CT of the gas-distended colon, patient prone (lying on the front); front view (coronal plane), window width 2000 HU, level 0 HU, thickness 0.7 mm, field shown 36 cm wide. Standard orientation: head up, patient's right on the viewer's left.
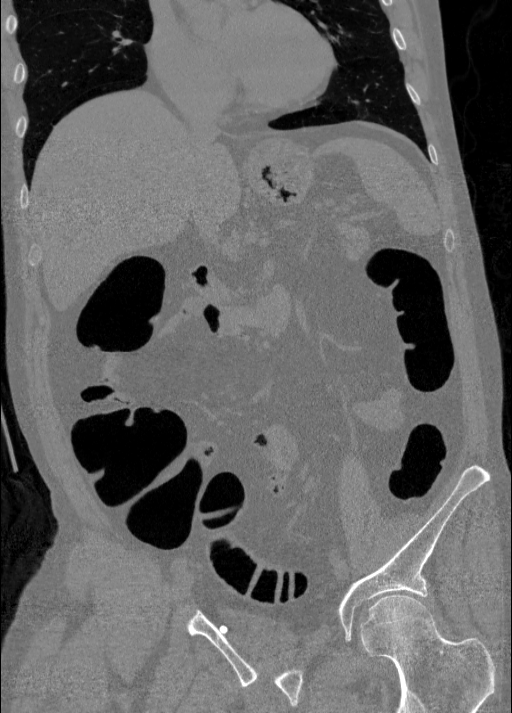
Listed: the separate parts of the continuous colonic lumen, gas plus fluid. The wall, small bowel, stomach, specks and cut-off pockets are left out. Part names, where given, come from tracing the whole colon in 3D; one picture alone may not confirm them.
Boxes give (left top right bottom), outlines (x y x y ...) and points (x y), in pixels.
11 separate pieces of colon lumen.
Cecum-ascending junction, on the patient's right, at (72 408 185 505): 4.2 cm wide, gas-filled, no fluid. Transverse colon running into the hepatic flexure, on the patient's right, at (77 256 164 351): 4.5 cm wide, gas-filled, no fluid. Cecum, on the patient's right, at outline (189 460 197 462 201 481 185 539 176 547 162 548 138 538 127 523 131 508 148 492 178 475): 3.9 cm wide, gas only. Sigmoid colon, on the patient's right, at (200 473 243 512): 2.3 cm wide, gas only. Sigmoid colon, on the patient's right, at (204 510 236 527): 0.6 cm wide, gas-filled, no fluid. Sigmoid colon, near the midline, at outline (221 541 224 544 228 544 228 549 240 549 255 565 244 594 228 583 216 571 211 551 215 542): 2.2 cm wide, filled with gas. Sigmoid colon, near the midline, at (252 571 276 602): 1.4 cm wide, filled with gas. Sigmoid colon, on the patient's left, at (281 573 288 602): 0.4 cm wide, filled with gas. Sigmoid colon, on the patient's left, at (294 573 306 597): 0.8 cm wide, filled with gas. Descending colon running into the left colic (splenic) flexure, on the patient's left, at outline (382 249 422 257 438 277 453 360 447 378 434 390 423 391 410 382 405 352 416 345 405 342 398 327 397 318 405 311 395 308 393 290 400 279 396 277 385 286 368 275 369 262): 3.1 cm wide, gas-filled, no fluid. Sigmoid-descending junction, on the patient's left, at outline (420 425 430 425 437 429 444 446 444 457 438 462 441 467 425 492 420 496 414 494 401 498 391 491 390 478 393 472 402 468 409 437): 2.5 cm wide, gas-filled, no fluid.